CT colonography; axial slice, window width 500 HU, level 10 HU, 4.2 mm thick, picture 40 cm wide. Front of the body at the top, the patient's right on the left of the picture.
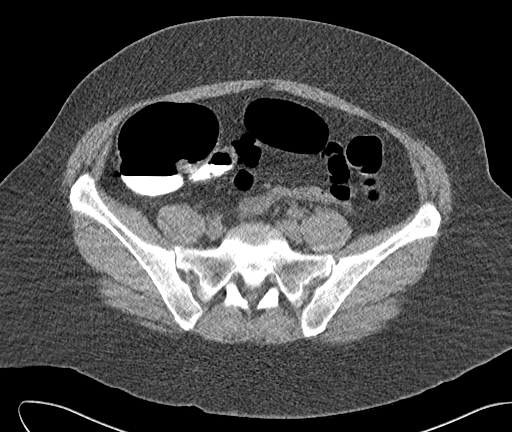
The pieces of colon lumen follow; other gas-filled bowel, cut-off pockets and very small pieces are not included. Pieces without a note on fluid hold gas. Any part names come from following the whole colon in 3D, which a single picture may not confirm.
Positions are pixels; a box gives two corners and an outline is an SVG path.
The fluid lies against the posterior wall of the bowel, so the patient is supine (face up).
Height: about 4 cm below the iliac crests. 3 separate pieces of colon lumen.
1. Ascending colon near the cecum, on the patient's right: x1=119 y1=103 x2=217 y2=194; 4.7 cm wide; 15% of it is fluid, tagged (780 HU), up to 18 mm deep, fluid at x1=123 y1=172 x2=177 y2=194.
2. Transverse colon, near the midline: x1=246 y1=100 x2=326 y2=152; 3.5 cm wide.
3. Sigmoid-descending junction, on the patient's left: x1=347 y1=137 x2=380 y2=164; 1.9 cm wide.